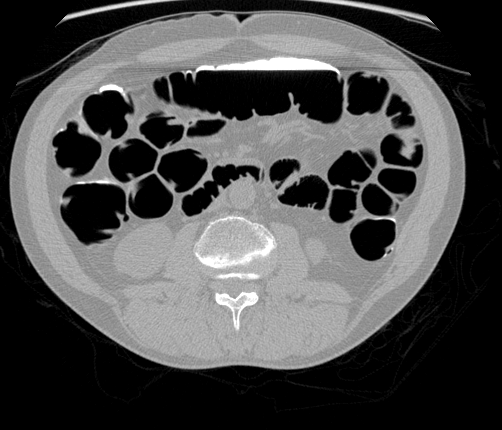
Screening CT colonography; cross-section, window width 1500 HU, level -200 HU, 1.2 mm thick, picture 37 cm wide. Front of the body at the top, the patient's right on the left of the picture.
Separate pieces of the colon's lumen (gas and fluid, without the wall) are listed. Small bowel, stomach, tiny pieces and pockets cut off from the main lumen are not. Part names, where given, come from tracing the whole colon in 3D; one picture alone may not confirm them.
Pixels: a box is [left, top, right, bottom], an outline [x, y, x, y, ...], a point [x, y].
The fluid lies against the front wall of the bowel, so the patient is prone (face down).
Level: about 6 cm above the top of the iliac crests. 6 separate pieces of colon lumen.
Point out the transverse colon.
On the patient's right, outline [69, 123, 76, 125, 76, 131, 80, 135, 93, 139, 100, 146, 99, 155, 92, 167, 82, 174, 73, 175, 75, 170, 72, 166, 62, 167, 57, 162, 56, 152, 58, 147, 53, 144, 53, 140, 59, 133, 67, 129], 2.5 cm wide, gas-filled, no fluid; on the patient's right, [83, 85, 132, 137], 2.9 cm wide, about 10% fluid, tagged (960 HU), fluid at [92, 85, 125, 98]; on the patient's right, [154, 78, 169, 100], 1.0 cm wide, gas-filled, no fluid; across the midline, [170, 57, 342, 122], 3.8 cm wide, 15% of it is fluid, tagged bright, near 1020 HU, up to 13 mm deep, fluid at [196, 57, 337, 73].
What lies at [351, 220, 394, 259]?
Descending colon, 2.6 cm wide, gas-filled; some tagged residue lies along the wall.
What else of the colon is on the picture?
Ascending colon, on the patient's right, [61, 184, 127, 243], 3.3 cm wide, gas-filled; some tagged residue lies along the wall.